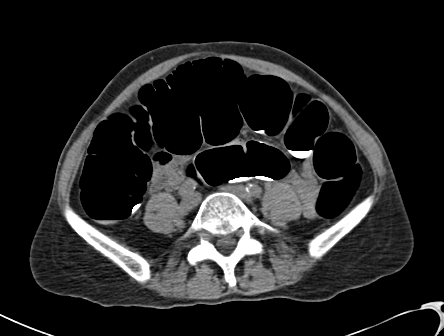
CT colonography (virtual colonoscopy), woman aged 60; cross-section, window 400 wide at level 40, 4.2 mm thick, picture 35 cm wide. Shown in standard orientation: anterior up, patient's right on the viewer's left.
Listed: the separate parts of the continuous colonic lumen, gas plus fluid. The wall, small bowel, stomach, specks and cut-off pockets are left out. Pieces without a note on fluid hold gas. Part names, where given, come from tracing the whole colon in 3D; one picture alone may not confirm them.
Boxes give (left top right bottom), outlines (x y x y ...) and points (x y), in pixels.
The fluid lies against the posterior wall of the bowel, so the patient is supine (face up).
Height: about 1 cm below the top of the iliac crests. The open lumen of the colon shows in 8 places.
Ascending colon, on the patient's right, at (81 121 150 217): 3.5 cm wide, gas, with bright residue at its wall. Upper cecum or lowest ascending colon, on the patient's right, at outline (137 109 142 109 147 116 147 118 145 119 145 132 147 144 145 145 139 144 137 142 135 138 136 127 134 125 132 125 131 128 127 128 111 119 114 116 121 116 130 121 134 125 138 125 140 121 135 114 135 111): 0.9 cm wide. Cecum, near the midline, at (140 58 243 153): 3.9 cm wide. Sigmoid colon, near the midline, at (196 142 288 184): 2.6 cm wide, 5% of it is fluid, tagged (880 HU), up to 5 mm deep, fluid at (247 174 268 179) and (230 177 245 181). Transverse colon, on the patient's left, at (240 76 291 134): 3.5 cm wide. Transverse colon, on the patient's left, at outline (315 102 320 103 325 108 327 113 326 124 324 129 312 138 309 154 299 157 290 152 285 137 297 119): 2.1 cm wide, about 10% fluid, tagged (1190 HU), up to 7 mm deep, fluid at (290 149 310 157). Transverse colon, on the patient's left, at (294 96 307 110): 0.6 cm wide. Descending colon near the sigmoid colon, on the patient's left, at (314 134 359 216): 3.1 cm wide.